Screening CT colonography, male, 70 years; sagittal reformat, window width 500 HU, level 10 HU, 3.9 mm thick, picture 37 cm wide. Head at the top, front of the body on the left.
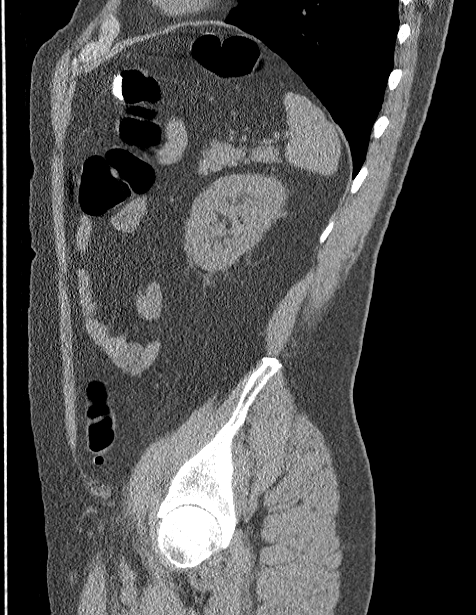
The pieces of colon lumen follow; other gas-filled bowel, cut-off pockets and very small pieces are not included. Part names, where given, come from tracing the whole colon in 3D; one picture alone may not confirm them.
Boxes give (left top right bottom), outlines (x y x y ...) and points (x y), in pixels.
The fluid lies against the front wall of the bowel, so the patient is prone (face down).
The plane lies 8 cm left of the midline. The open lumen of the colon shows in 8 places.
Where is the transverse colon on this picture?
(80 157 123 214), 2.8 cm wide, no fluid; outline (112 150 125 151 129 155 148 165 153 174 149 185 140 191 135 189 122 175 120 170 109 162 108 156 109 152), 2.0 cm wide, filled with gas; (114 72 158 101), 2.2 cm wide, 20% of it is fluid, tagged (960 HU), up to 9 mm deep, fluid at (114 76 124 98); (121 120 157 143), 1.6 cm wide, filled with gas.
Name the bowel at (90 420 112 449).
Sigmoid colon, 1.4 cm wide, no fluid.
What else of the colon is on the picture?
Sigmoid-descending junction, (89 386 102 399), 0.7 cm wide, filled with gas.
Sigmoid colon, (89 404 106 414), 0.7 cm wide, gas only.
Descending colon running into the left colic (splenic) flexure, (193 36 257 74), 2.7 cm wide, filled with gas.